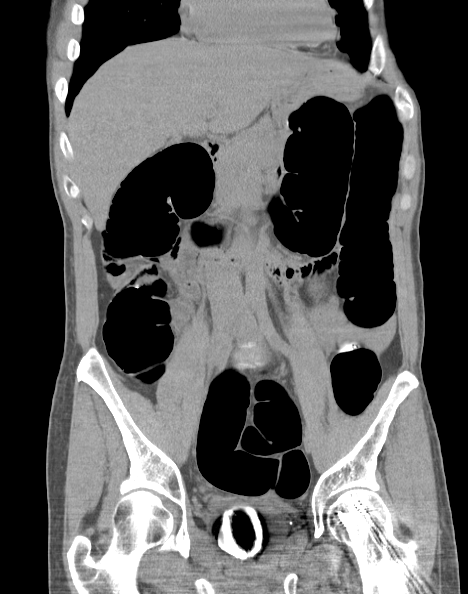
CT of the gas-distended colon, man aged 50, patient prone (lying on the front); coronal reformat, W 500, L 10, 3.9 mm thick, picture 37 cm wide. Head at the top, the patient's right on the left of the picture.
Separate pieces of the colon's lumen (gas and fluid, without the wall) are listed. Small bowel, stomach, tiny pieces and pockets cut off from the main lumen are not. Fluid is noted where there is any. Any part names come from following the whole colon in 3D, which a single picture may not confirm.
Positions are pixels; a box gives two corners and an outline is an SVG path.
Colon lumen: 11 pieces.
| Part | Side | Place | Width | Content |
| --- | --- | --- | --- | --- |
| ascending colon | on the patient's right | x1=104 y1=288 x2=172 y2=371 | 4.0 cm | gas |
| hepatic flexure running into the ascending colon | on the patient's right | x1=106 y1=143 x2=213 y2=255 | 4.2 cm | gas |
| ascending colon | on the patient's right | x1=143 y1=369 x2=161 y2=379 | 0.5 cm | gas |
| sigmoid colon | near the midline | outline M227 373L246 383L248 400L231 452L277 462L273 481L259 494L223 489L199 467L198 436L204 407L213 383Z | 3.2 cm | gas |
| transverse colon near the hepatic flexure | near the midline | x1=198 y1=228 x2=209 y2=240 | 0.9 cm | gas |
| rectum | near the midline | x1=215 y1=508 x2=262 y2=556 | 2.7 cm | 60% of it is fluid, contrast-tagged, about 1000 HU, fluid at outline M233 509L234 510L230 514L233 518L231 519V528L236 542L247 549L261 547V551L252 555L238 556L224 550L219 546L216 525L220 521L221 517Z and x1=240 y1=509 x2=262 y2=533 |
| sigmoid colon | near the midline | outline M262 382L273 383L281 389L294 407L300 426L298 443L265 454L252 452L243 443L246 430L251 428L269 448L274 445V440L255 422L256 406L270 404L274 400L272 397L258 398L256 390Z | 3.0 cm | gas |
| transverse colon | on the patient's left | x1=272 y1=98 x2=352 y2=255 | 4.5 cm | gas |
| sigmoid colon | on the patient's left | x1=277 y1=451 x2=308 y2=497 | 2.1 cm | gas |
| junction of the sigmoid and descending colon | on the patient's left | x1=331 y1=350 x2=380 y2=413 | 3.6 cm | gas-filled; some tagged residue lies along the wall |
| descending colon near the splenic flexure | on the patient's left | x1=338 y1=98 x2=401 y2=325 | 3.8 cm | gas |